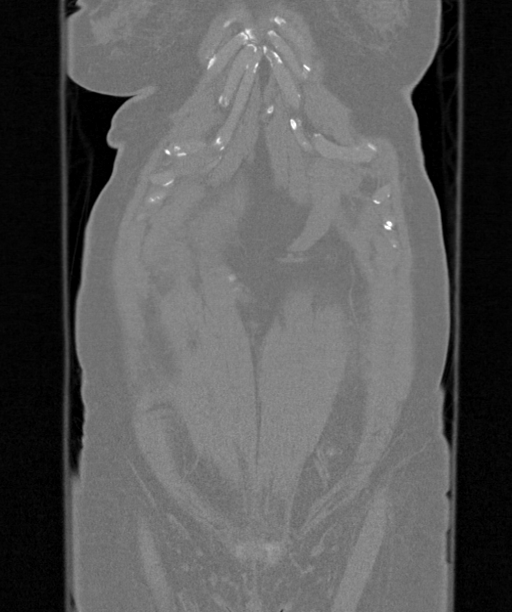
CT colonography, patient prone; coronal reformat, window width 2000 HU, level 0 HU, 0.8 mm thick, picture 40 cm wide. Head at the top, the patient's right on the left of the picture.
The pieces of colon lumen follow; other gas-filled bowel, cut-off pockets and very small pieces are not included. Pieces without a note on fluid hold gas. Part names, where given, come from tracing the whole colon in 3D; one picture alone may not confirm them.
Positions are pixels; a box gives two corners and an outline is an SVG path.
One piece of colon lumen.
1. Transverse colon, near the midline: x1=219 y1=307 x2=253 y2=316; 0.3 cm wide; part gas, part fluid.